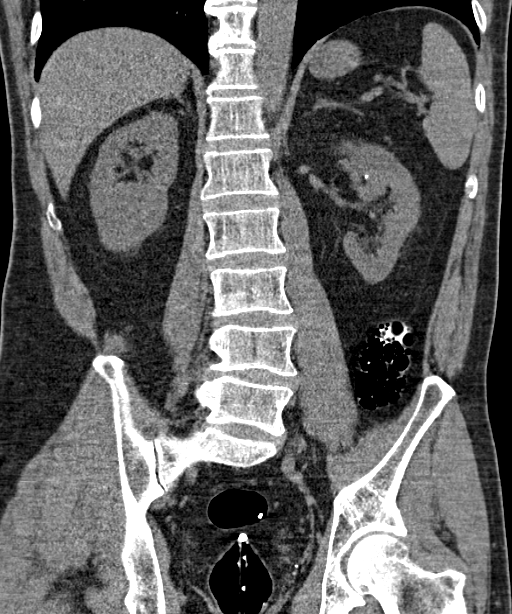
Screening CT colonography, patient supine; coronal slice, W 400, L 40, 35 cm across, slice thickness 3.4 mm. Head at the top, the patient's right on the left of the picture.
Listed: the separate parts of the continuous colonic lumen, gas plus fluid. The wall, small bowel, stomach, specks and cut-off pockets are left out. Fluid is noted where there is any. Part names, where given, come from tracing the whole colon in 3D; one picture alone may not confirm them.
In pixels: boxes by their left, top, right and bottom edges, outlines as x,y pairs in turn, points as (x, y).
The open lumen of the colon shows in 7 places.
1. Rectum near the sigmoid colon, near the midline: (l=209, t=491, r=265, b=527); 2.3 cm wide.
2. Rectum: (l=211, t=546, r=237, b=613); 1.8 cm wide.
3. Rectum, near the midline: outline (244,544,248,547,252,555,260,563,262,569,267,574,270,586,269,592,266,594,255,613,247,613,246,611,247,573,250,564,260,565,255,560,254,562,249,562,248,552,243,549); 1.6 cm wide; gas, with bright residue at its wall.
4. Junction of the sigmoid and descending colon, on the patient's left: (l=357, t=374, r=376, b=406); 1.3 cm wide.
5. Junction of the sigmoid and descending colon, on the patient's left: outline (363,357,365,358,365,362,367,365,370,365,374,362,382,362,384,365,384,373,381,377,384,379,384,382,387,383,389,381,392,381,396,384,393,390,386,390,387,395,385,401,380,403,376,402,376,399,374,397,376,395,375,393,379,389,386,390,386,384,380,384,379,377,371,374,369,369,363,368,364,364,361,362); 1.0 cm wide.
6. Descending colon, on the patient's left: (l=364, t=343, r=381, b=360); 0.8 cm wide.
7. Descending colon near the sigmoid colon, on the patient's left: (l=394, t=348, r=405, b=369); 0.8 cm wide.